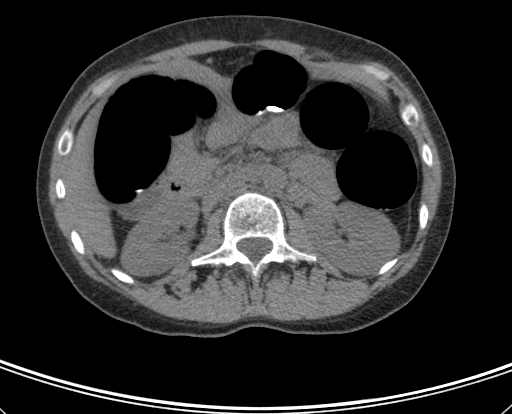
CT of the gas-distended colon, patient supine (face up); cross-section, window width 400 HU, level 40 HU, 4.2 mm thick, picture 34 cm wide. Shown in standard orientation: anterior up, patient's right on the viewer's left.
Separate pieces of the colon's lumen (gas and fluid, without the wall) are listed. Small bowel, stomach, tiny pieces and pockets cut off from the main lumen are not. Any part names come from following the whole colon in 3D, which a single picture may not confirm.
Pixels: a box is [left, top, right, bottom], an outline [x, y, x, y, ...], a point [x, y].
The slice lies about 9 cm above the iliac crests. The open lumen of the colon shows in 6 places.
1. Right colic (hepatic) flexure running into the ascending colon, on the patient's right: [97, 77, 193, 200]; 4.5 cm wide; no fluid.
2. Transverse colon running into the right colic (hepatic) flexure, on the patient's right: [189, 88, 209, 111]; 0.9 cm wide; gas-filled, no fluid.
3. Transverse colon near the right colic (hepatic) flexure, near the midline: [234, 72, 261, 111]; 1.4 cm wide; gas only.
4. Transverse colon, near the midline: [255, 52, 303, 110]; 2.7 cm wide; 5% of it is fluid, contrast-tagged, about 1110 HU, up to 5 mm deep, fluid at [267, 104, 283, 110].
5. Transverse colon near the splenic flexure, on the patient's left: [302, 84, 366, 147]; 4.0 cm wide; filled with gas.
6. Descending colon near the splenic flexure, on the patient's left: [338, 132, 414, 207]; 4.6 cm wide; gas only.